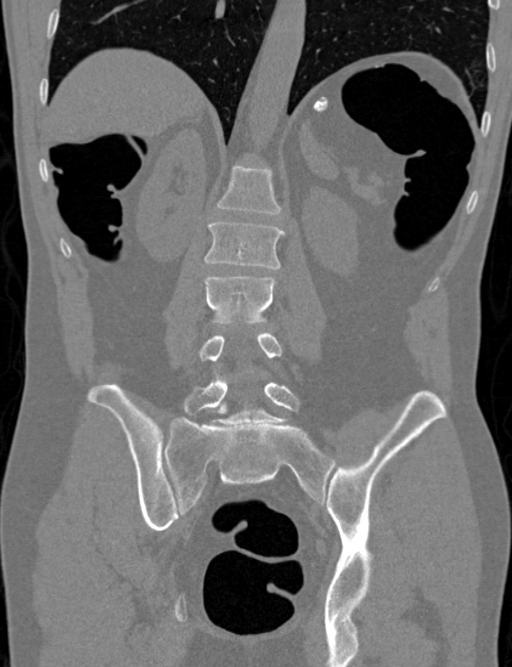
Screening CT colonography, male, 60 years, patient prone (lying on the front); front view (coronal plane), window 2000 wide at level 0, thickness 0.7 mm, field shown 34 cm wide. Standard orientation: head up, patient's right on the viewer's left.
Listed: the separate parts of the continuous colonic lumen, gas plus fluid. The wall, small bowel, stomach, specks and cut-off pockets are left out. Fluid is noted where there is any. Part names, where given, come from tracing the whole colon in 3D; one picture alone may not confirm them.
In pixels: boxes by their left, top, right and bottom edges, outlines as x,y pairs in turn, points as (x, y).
Colon lumen: 4 pieces.
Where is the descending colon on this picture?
On the patient's left, outline (386,64,400,64,412,70,420,81,455,104,473,140,465,165,467,182,452,214,441,229,414,248,403,247,397,241,395,211,400,199,410,195,405,190,406,182,411,181,405,174,407,160,427,152,423,148,411,153,394,151,376,131,352,118,342,99,343,86,353,75), 4.7 cm wide.
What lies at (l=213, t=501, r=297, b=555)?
Rectum near the sigmoid colon, 2.9 cm wide.
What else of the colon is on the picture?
Right colic (hepatic) flexure running into the ascending colon, on the patient's right, outline (108,135,123,136,140,160,136,172,120,189,112,182,106,185,106,190,112,192,109,197,117,199,121,208,121,223,107,225,108,231,117,231,112,243,121,242,113,259,89,252,87,243,64,220,53,174,55,171,62,175,64,171,56,167,50,156,53,147,65,143,85,145), 3.4 cm wide.
Rectum, near the midline, (l=204, t=550, r=302, b=634), 4.2 cm wide.